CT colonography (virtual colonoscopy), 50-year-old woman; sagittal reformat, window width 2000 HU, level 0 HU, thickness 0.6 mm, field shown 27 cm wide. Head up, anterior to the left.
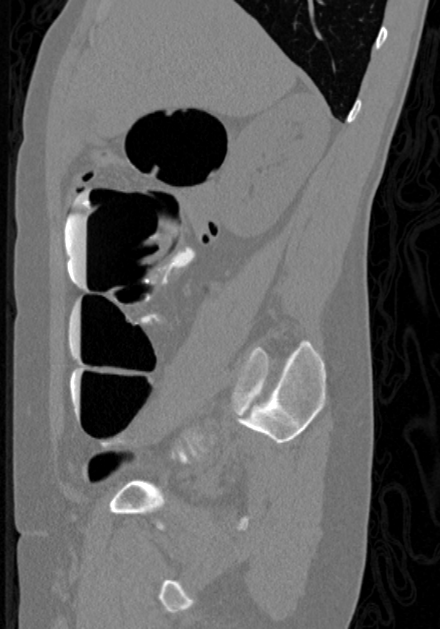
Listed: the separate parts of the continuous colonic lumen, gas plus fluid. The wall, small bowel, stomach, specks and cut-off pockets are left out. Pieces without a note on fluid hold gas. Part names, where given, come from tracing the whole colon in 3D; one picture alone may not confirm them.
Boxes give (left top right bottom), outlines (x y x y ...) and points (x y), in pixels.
Patient prone: fluid settles along the anterior wall.
The plane lies 5 cm right of the midline. The open lumen of the colon shows in 5 places.
1. Cecum: (64 190 177 302); 4.9 cm wide; fluid fills about 25%, tagged (560 HU), up to 17 mm deep, fluid at (64 191 91 289).
2. Transverse colon: (68 295 155 370); 3.7 cm wide; about 15% fluid, contrast-tagged, about 490 HU, up to 9 mm deep, fluid at (68 300 82 364).
3. Transverse colon: (70 368 150 437); 3.7 cm wide; 10% of it is fluid, tagged (550 HU), up to 9 mm deep, fluid at (70 368 83 420).
4. Sigmoid colon: outline (108 452 114 452 117 456 121 456 122 454 121 459 119 460 115 468 101 479 91 480 89 476 84 476 82 472 82 465 85 460 90 460 93 457 99 456 100 454 107 454); 1.4 cm wide; about 15% fluid, up to 5 mm deep, fluid at (82 460 89 477).
5. Transverse colon running into the hepatic flexure: (126 109 226 185); 4.2 cm wide.